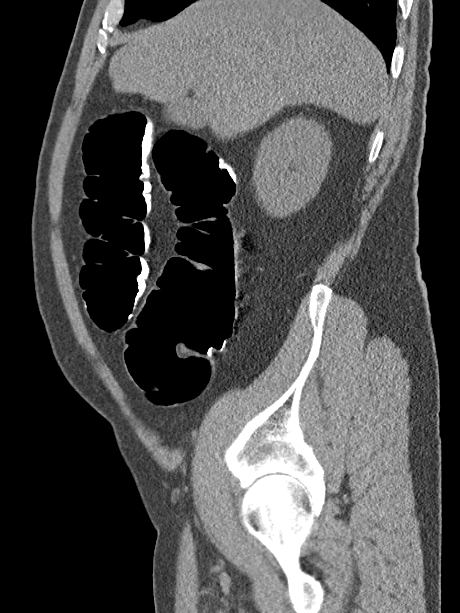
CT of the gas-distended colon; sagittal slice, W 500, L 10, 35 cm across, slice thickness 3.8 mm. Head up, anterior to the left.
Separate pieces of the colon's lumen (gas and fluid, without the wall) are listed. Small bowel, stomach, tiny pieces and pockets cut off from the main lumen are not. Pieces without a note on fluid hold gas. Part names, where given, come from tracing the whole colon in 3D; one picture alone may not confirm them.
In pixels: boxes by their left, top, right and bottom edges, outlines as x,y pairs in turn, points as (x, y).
Patient supine (face up): fluid settles along the posterior wall.
The plane lies 9 cm right of the midline. The open lumen of the colon shows in 3 places.
1. Transverse colon running into the hepatic flexure: (l=80, t=113, r=152, b=330); 4.5 cm wide; fluid fills about 10%, tagged bright, near 960 HU, fluid at (l=137, t=123, r=152, b=179), (l=141, t=181, r=150, b=210), (l=142, t=226, r=148, b=248) and (l=133, t=259, r=147, b=304).
2. Stretch from the ascending colon to the cecum: outline (221,218,234,231,231,241,235,244,237,269,232,280,232,305,236,311,229,335,224,337,223,346,211,344,206,351,176,339,174,355,183,361,205,361,208,377,190,398,155,402,150,395,159,394,160,387,150,382,143,388,126,363,128,332,140,327,139,316,153,291,162,290,157,282,171,259,184,260,202,273,220,271,181,254,176,248,184,242,178,237,180,228,214,236,212,231,194,224,216,223); 5.4 cm wide; under 5% fluid, up to 3 mm deep, fluid at (l=232, t=244, r=235, b=256).
3. Ascending colon: outline (170,131,181,131,199,139,204,143,203,153,212,152,219,170,225,169,234,188,229,199,221,202,225,213,180,220,176,213,184,205,171,200,175,190,163,183,164,171,158,170,153,157,154,147); 3.9 cm wide; gas, with bright residue at its wall.